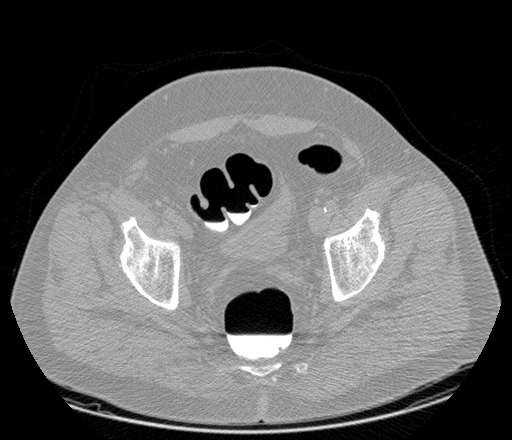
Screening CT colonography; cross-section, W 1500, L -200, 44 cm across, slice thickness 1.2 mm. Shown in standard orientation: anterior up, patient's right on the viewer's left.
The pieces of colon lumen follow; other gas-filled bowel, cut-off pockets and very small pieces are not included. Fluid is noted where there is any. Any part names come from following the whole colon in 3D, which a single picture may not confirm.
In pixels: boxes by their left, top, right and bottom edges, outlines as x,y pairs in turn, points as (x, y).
Position: supine (lying on the back), as the fluid layers on the back side.
Height: about 13 cm below the top of the iliac crests. 3 separate pieces of colon lumen.
1. Loop of colon, near the midline: outline (236,154,244,154,255,163,265,166,270,173,271,186,268,193,262,196,250,183,247,187,257,202,244,203,250,212,248,217,240,224,229,221,228,210,222,205,219,209,226,220,226,227,222,231,214,230,205,224,191,199,195,195,203,210,209,207,209,200,200,184,205,172,214,168,221,171,228,187,232,189,235,184,226,162); 2.4 cm wide; about 15% fluid, tagged (940 HU), up to 12 mm deep, fluid at (l=228, t=211, r=250, b=224) and (l=205, t=220, r=226, b=231).
2. Loop of colon, near the midline: (l=225, t=289, r=292, b=359); 5.6 cm wide; 35% of it is fluid, tagged (910 HU), up to 24 mm deep, fluid at (l=227, t=332, r=291, b=359).
3. Loop of colon, on the patient's left: (l=299, t=145, r=340, b=172); 2.2 cm wide.